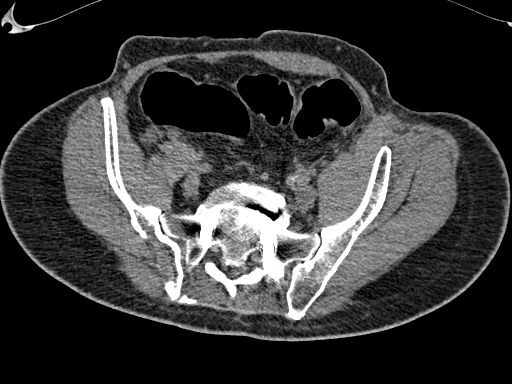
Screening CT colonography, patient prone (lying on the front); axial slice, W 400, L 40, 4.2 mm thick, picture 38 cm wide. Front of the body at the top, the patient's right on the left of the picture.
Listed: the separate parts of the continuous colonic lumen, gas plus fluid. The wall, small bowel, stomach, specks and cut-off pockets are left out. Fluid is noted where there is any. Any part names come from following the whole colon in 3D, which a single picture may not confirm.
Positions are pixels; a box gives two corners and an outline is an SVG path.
Height: about 7 cm below the iliac crests. 3 separate pieces of colon lumen.
| Part | Side | Place | Width |
| --- | --- | --- | --- |
| sigmoid colon | on the patient's right | x1=143 y1=73 x2=246 y2=134 | 3.5 cm |
| sigmoid colon | near the midline | outline M259 76L274 78L277 87L285 85L288 96L291 98L286 121V115L282 113L278 116L276 123H271L267 119V115L252 107L241 92L239 83L243 78L251 79Z | 2.4 cm |
| sigmoid colon near the descending colon | on the patient's left | outline M330 81H340L347 87L358 104L357 113L348 122L323 114L319 117L322 125L320 132L300 135L295 125L304 106V95L308 90H318Z | 2.5 cm |